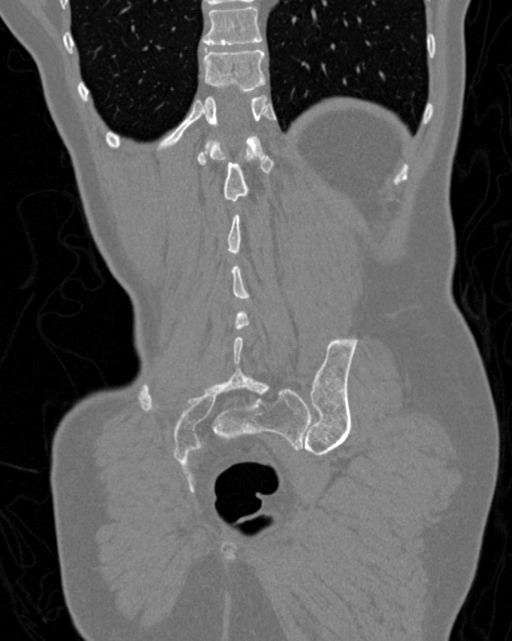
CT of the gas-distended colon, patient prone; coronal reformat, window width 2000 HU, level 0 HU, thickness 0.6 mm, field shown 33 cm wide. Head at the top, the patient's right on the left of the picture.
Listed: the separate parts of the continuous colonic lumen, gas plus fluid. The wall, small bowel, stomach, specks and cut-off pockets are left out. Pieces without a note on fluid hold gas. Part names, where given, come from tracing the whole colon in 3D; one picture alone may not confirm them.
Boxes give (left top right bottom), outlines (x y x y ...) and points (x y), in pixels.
The open lumen of the colon shows in 2 places.
Upper rectum or lowest sigmoid colon, near the midline, at (215 462 277 523): 2.5 cm wide. Rectum, near the midline, at (238 517 269 534): 0.9 cm wide.